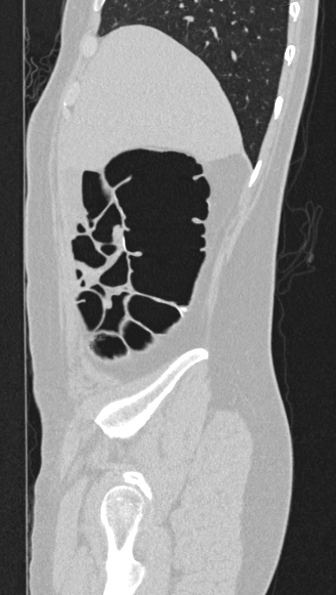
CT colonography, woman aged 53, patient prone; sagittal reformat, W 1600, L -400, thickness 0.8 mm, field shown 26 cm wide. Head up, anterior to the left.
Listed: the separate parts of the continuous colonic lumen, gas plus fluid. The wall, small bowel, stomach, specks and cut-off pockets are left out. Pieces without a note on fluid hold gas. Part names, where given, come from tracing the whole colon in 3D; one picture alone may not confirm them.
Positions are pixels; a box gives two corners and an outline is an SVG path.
The plane lies 10 cm right of the midline. Colon lumen: 4 pieces.
Cecum near the ascending colon at x1=95 y1=335 x2=125 y2=357: 1.4 cm wide. Right colic (hepatic) flexure running into the ascending colon at x1=105 y1=150 x2=209 y2=304: 5.6 cm wide. Upper cecum or lowest ascending colon at x1=124 y1=322 x2=150 y2=348: 1.6 cm wide. Ascending colon at outline M135 295L174 307L179 313L177 320L162 332H154L134 319L130 313L128 304Z: 2.2 cm wide, gas-filled; some tagged residue lies along the wall.